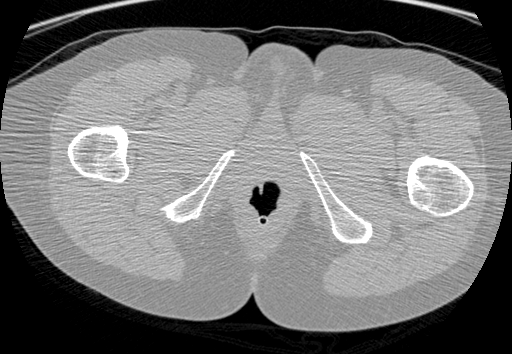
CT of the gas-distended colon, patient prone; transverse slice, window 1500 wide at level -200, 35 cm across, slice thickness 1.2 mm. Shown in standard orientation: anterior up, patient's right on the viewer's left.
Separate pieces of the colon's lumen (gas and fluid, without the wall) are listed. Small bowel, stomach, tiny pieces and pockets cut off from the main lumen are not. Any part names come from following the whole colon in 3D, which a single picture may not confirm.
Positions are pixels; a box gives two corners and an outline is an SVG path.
Height: about 18 cm below the iliac crests. Colon lumen: one piece.
1. Rectum, near the midline: outline M266 183L275 184L278 189V195L274 203L275 207L266 215L260 214L259 210L252 203H250L254 189L257 187V192L261 196L263 194L264 185Z; 1.2 cm wide; filled with gas.